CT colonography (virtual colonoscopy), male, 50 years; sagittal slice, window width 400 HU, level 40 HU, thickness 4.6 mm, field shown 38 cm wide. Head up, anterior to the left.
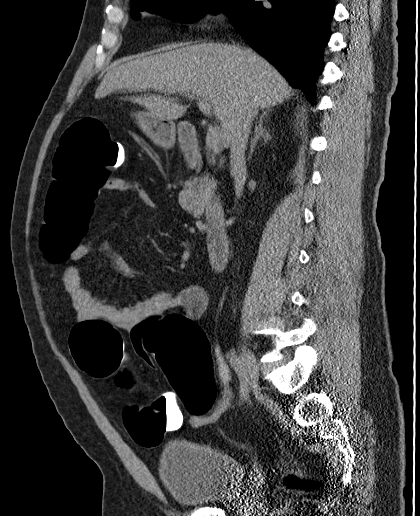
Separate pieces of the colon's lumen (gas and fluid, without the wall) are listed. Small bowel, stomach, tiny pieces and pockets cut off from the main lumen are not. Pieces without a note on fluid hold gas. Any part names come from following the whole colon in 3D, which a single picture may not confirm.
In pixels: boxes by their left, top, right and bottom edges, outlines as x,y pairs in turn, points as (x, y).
Patient supine: fluid settles along the back wall.
The plane lies 4 cm right of the midline. 4 separate pieces of colon lumen.
1. Transverse colon: outline (86,119,98,121,108,139,121,145,122,161,119,165,87,161,104,177,91,201,83,232,70,250,52,257,43,249,42,232,45,226,52,227,46,221,50,189,54,182,62,182,54,175,54,162,58,150,68,152,60,144,63,135); 4.0 cm wide; a little fluid, tagged (970 HU), up to 8 mm deep, fluid at (l=114, t=144, r=122, b=165).
2. Sigmoid colon: (l=70, t=321, r=121, b=375); 4.4 cm wide.
3. Sigmoid colon: outline (165,395,173,396,173,401,182,416,180,425,175,429,164,430,158,443,153,445,138,443,127,428,126,415,133,409,136,416,143,409,148,409,152,414,159,414,162,409,158,408,155,402); 2.9 cm wide; about 30% fluid, contrast-tagged, about 1150 HU, up to 17 mm deep, fluid at (l=164, t=395, r=182, b=430).
4. Sigmoid colon: outline (173,316,194,323,208,343,214,395,208,407,199,412,188,408,156,353,145,346,148,327); 4.8 cm wide.